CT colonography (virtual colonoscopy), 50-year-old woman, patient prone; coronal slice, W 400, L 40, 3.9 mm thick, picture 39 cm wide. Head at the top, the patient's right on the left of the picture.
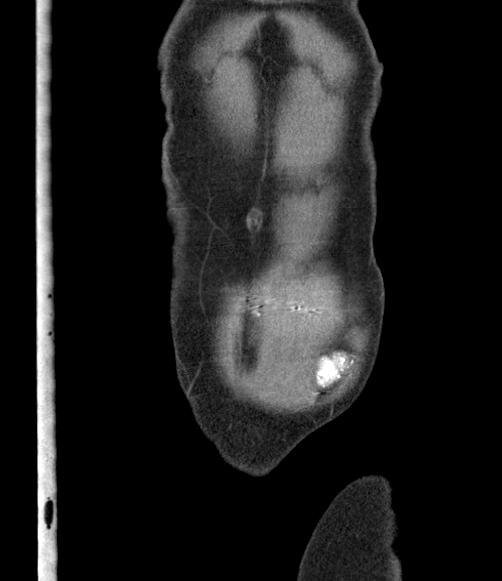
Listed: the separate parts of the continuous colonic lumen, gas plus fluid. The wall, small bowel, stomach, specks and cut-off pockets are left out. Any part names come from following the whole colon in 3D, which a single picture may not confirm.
In pixels: boxes by their left, top, right and bottom edges, outlines as x,y pairs in turn, points as (x, y).
One piece of colon lumen.
1. Sigmoid colon, on the patient's left: (l=320, t=363, r=335, b=377); 0.9 cm wide; filled with fluid, tagged (440 HU).